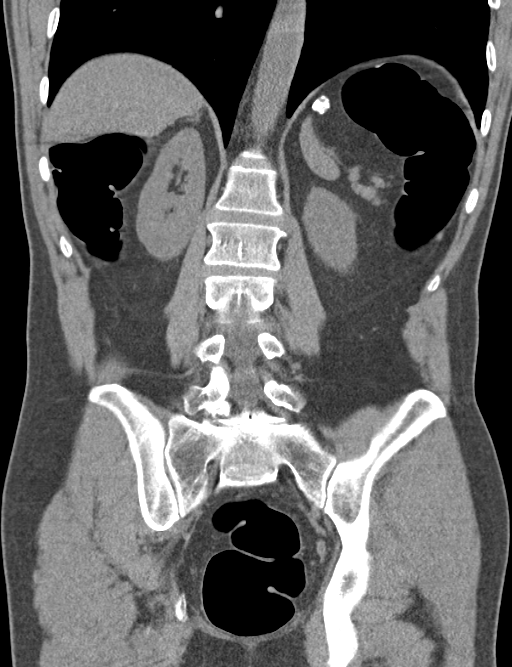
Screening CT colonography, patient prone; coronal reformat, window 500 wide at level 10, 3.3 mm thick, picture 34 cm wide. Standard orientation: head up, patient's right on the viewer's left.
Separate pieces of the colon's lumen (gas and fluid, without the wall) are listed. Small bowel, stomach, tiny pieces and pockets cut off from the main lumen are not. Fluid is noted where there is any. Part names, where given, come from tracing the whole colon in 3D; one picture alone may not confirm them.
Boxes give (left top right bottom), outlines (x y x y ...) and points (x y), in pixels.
The open lumen of the colon shows in 3 places.
| Part | Side | Place | Width |
| --- | --- | --- | --- |
| right colic (hepatic) flexure running into the ascending colon | on the patient's right | outline (111 135 127 136 141 162 124 185 106 185 112 192 110 197 119 203 120 225 107 226 110 233 118 234 110 248 118 244 118 248 104 255 76 235 65 220 58 203 60 185 54 174 64 171 52 161 51 149 61 145 84 146) | 3.4 cm |
| rectum | across the midline | (204 503 303 634) | 4.1 cm |
| descending colon near the splenic flexure | on the patient's left | outline (386 64 411 70 420 83 424 81 438 96 454 104 474 141 465 166 466 184 448 218 411 244 403 243 399 236 397 213 401 200 411 197 406 185 413 180 405 175 406 162 427 152 423 148 412 153 392 150 376 131 351 116 343 97 353 77) | 4.6 cm |